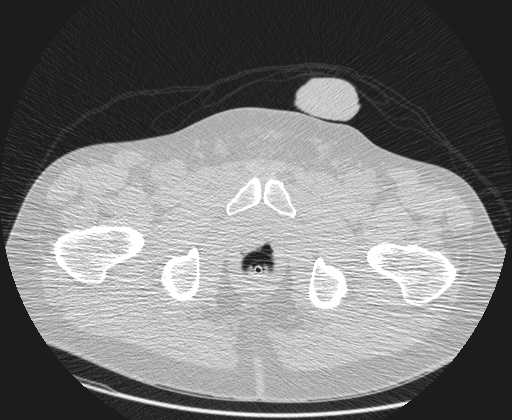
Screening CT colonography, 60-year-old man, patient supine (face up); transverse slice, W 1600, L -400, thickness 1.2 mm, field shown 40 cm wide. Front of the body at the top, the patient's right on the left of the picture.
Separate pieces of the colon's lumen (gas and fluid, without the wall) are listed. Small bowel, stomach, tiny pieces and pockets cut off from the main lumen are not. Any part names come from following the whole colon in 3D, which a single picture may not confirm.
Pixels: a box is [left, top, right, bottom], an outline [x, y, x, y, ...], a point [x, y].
The slice lies about 18 cm below the top of the iliac crests. One piece of colon lumen.
1. Rectum, near the midline: outline [266, 245, 268, 245, 270, 248, 267, 250, 271, 251, 270, 253, 265, 255, 269, 256, 270, 258, 254, 258, 253, 260, 258, 262, 267, 261, 271, 262, 271, 264, 268, 265, 268, 263, 264, 262, 261, 264, 262, 265, 257, 263, 254, 266, 251, 264, 243, 263, 244, 260, 248, 259, 244, 258, 248, 257, 249, 254, 253, 252, 260, 253, 262, 251, 261, 250, 263, 246]; 0.6 cm wide; filled with gas.